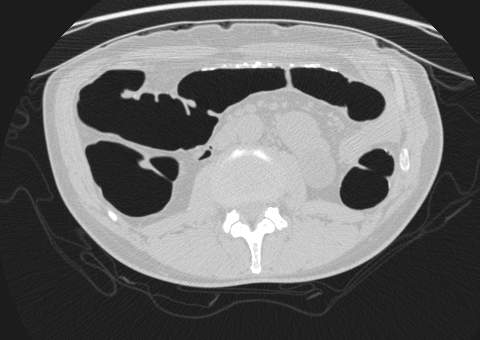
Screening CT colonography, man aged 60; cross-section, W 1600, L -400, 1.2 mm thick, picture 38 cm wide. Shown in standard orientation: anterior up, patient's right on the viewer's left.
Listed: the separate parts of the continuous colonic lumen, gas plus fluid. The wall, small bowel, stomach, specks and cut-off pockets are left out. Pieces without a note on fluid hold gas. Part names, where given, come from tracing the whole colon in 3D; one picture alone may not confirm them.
Boxes give (left top right bottom), outlines (x y x y ...) and points (x y), in pixels.
Position: prone (face down), as the fluid layers on the front side.
Height: about 7 cm above the top of the iliac crests. Colon lumen: 4 pieces.
Transverse colon, on the patient's right, at outline (243 62 277 64 283 70 285 84 251 92 220 112 208 108 206 113 217 121 207 140 192 147 165 149 142 144 115 132 99 130 84 122 78 113 84 87 113 66 129 64 138 67 131 71 143 73 143 81 135 90 125 87 119 93 121 98 138 101 143 94 151 94 157 103 159 95 165 94 177 99 189 116 189 107 195 108 197 104 179 94 179 83 194 72): 3.7 cm wide, fluid fills about 5%, tagged bright, near 210 HU, up to 6 mm deep, fluid at (222 62 278 69) and (112 64 138 70). Ascending colon, on the patient's right, at outline (100 141 135 151 141 155 137 164 142 169 165 179 150 160 167 157 177 163 177 174 170 181 170 196 160 209 144 215 129 215 104 196 86 155 86 148): 3.8 cm wide. Transverse colon, on the patient's left, at outline (299 64 318 64 320 69 340 74 349 84 358 82 374 89 383 98 382 110 373 118 357 120 350 117 346 104 333 104 302 91 294 86 291 75 291 69 300 68): 2.6 cm wide, under 5% fluid, tagged (420 HU), up to 4 mm deep, fluid at (304 64 321 68). Descending colon, on the patient's left, at (340 149 393 208): 3.0 cm wide.